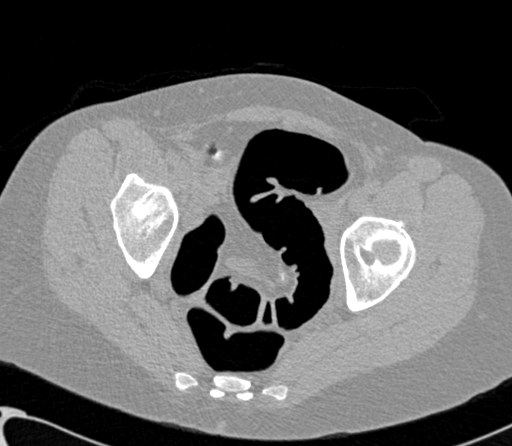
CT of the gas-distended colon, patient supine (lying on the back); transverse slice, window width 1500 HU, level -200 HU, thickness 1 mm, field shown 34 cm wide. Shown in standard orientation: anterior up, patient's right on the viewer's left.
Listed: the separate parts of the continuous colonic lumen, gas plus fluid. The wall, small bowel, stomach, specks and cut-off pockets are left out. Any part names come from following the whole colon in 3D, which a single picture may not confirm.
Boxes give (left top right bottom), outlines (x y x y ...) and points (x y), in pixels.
Level: about 10 cm below the iliac crests. Colon lumen: 5 pieces.
1. Loop of colon, on the patient's right: outline (210 216 216 217 224 230 223 239 215 251 216 259 211 272 197 289 184 294 178 293 174 289 171 274 183 239); 2.5 cm wide; no fluid.
2. Loop of colon, near the midline: outline (192 309 200 309 219 321 224 326 222 337 225 340 237 333 272 332 283 338 282 344 273 361 264 368 216 370 203 356 188 321 188 312); 2.5 cm wide; gas only.
3. Loop of colon, near the midline: outline (227 277 230 292 242 285 258 294 259 302 255 319 251 323 241 325 231 322 207 301 206 295 210 286 216 280); 2.3 cm wide; gas-filled, no fluid.
4. Loop of colon, on the patient's left: outline (274 129 310 136 333 146 341 154 347 173 344 182 325 193 321 186 314 193 305 193 284 186 275 176 266 176 265 181 273 187 254 193 248 200 255 203 275 194 277 204 293 196 311 212 321 228 322 246 332 268 328 295 311 317 292 328 279 325 276 300 285 298 291 305 294 302 300 275 298 265 283 260 285 245 274 248 260 231 251 227 234 194 235 178 249 142 261 132); 3.6 cm wide; filled with gas.
5. Loop of colon, near the midline: (263 303 270 322); 0.5 cm wide; filled with gas.